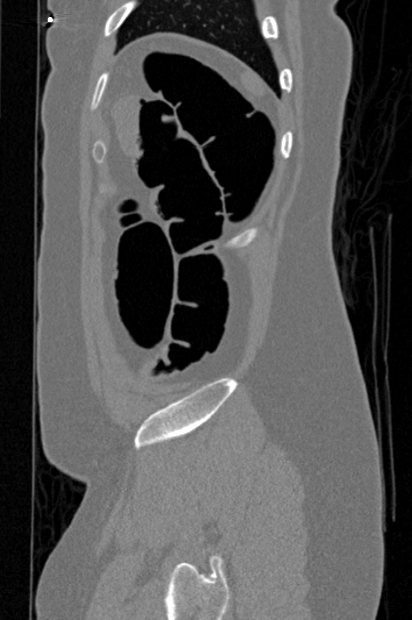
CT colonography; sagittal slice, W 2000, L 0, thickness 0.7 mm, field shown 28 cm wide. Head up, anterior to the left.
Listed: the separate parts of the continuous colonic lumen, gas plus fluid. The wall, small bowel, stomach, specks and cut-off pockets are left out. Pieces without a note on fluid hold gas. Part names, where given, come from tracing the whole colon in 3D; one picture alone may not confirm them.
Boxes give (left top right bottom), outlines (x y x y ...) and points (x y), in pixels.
Patient prone: fluid settles along the front wall.
The plane lies 11 cm left of the midline. Colon lumen: 6 pieces.
Loop of colon at outline (124 97 143 98 145 102 158 100 172 109 172 114 162 113 160 121 175 124 175 140 183 138 194 145 202 168 220 194 221 211 214 214 221 215 222 222 215 239 183 253 174 248 170 226 185 220 176 215 164 218 158 202 165 185 148 186 139 175 142 157 125 153 116 139 112 113): 3.5 cm wide, about 15% fluid, not tagged, about 50 HU, up to 23 mm deep, fluid at (112 97 144 156). Loop of colon at (116 222 172 347): 3.8 cm wide. Loop of colon at (121 200 136 212): 0.8 cm wide. Loop of colon at (121 214 140 226): 0.7 cm wide. Loop of colon at outline (156 52 192 58 208 67 249 102 253 110 245 113 246 117 259 112 269 121 274 134 272 167 250 212 242 219 229 218 233 213 227 212 225 198 231 193 224 192 225 187 219 183 203 150 216 136 199 143 179 119 177 108 182 102 173 105 160 89 154 91 149 85 144 63): 4.2 cm wide. Loop of colon at outline (198 255 213 255 221 265 228 305 223 331 216 347 205 350 198 360 182 369 174 367 156 372 160 361 165 366 172 363 168 355 170 344 191 346 188 341 173 337 172 320 176 305 192 308 199 305 180 299 178 294 181 259): 3.0 cm wide.